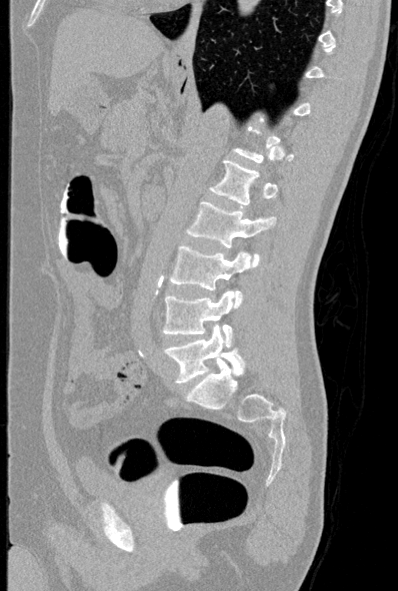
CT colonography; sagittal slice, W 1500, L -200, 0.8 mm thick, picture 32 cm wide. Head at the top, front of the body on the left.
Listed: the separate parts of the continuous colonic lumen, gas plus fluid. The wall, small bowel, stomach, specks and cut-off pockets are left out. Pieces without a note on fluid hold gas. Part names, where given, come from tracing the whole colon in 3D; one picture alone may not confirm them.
Pixels: a box is [left, top, right, bottom], an outline [x, y, x, y, ...], a point [x, y].
Patient prone: fluid settles along the anterior wall.
The plane lies 2 cm left of the midline. 4 separate pieces of colon lumen.
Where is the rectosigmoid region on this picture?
[158, 418, 253, 470], 3.6 cm wide.
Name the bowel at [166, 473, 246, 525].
Rectum, 4.0 cm wide, about 20% fluid, tagged bright, near 840 HU, up to 14 mm deep, fluid at [166, 479, 182, 525].
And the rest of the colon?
Transverse colon, outline [81, 176, 87, 177, 90, 182, 94, 215, 69, 211, 68, 221, 90, 222, 106, 229, 112, 236, 116, 246, 116, 261, 106, 276, 98, 274, 89, 261, 76, 263, 68, 258, 65, 260, 59, 246, 64, 193, 66, 190, 70, 192, 70, 183], 3.2 cm wide, 15% of it is fluid, tagged (620 HU), up to 8 mm deep, fluid at [59, 190, 68, 259].
Sigmoid colon, outline [133, 439, 144, 440, 150, 445, 155, 455, 156, 465, 146, 474, 133, 480, 127, 480, 122, 478, 120, 474, 127, 450, 125, 449, 120, 452, 113, 463, 110, 461, 110, 455, 119, 446], 2.3 cm wide.